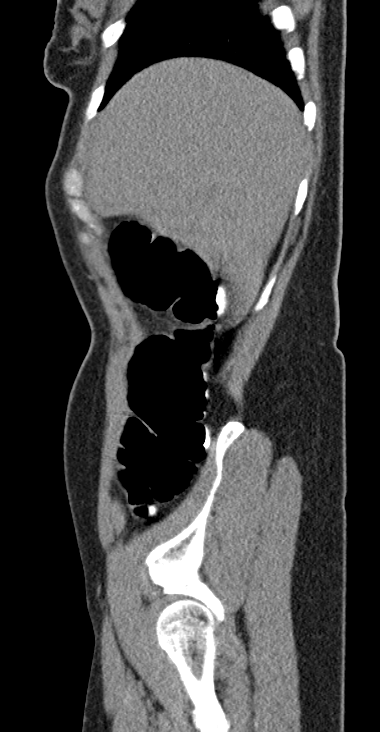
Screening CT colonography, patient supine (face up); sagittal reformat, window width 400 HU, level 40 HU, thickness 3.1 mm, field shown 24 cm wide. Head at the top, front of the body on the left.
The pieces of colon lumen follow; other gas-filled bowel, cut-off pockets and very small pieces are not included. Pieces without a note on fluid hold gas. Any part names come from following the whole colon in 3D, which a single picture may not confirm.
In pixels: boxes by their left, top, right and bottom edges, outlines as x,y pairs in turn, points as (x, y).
The plane lies 10 cm right of the midline. The open lumen of the colon shows in 2 places.
1. Hepatic flexure running into the ascending colon: outline (124,224,146,230,147,247,161,239,171,244,176,255,188,252,200,262,215,288,212,314,199,321,183,319,174,309,182,295,164,307,156,307,126,291,113,250,115,234); 3.6 cm wide.
2. Stretch from the ascending colon to the cecum: (l=120, t=333, r=209, b=502); 4.4 cm wide; a little fluid, tagged bright, near 490 HU, up to 6 mm deep, fluid at (l=201, t=429, r=209, b=448).